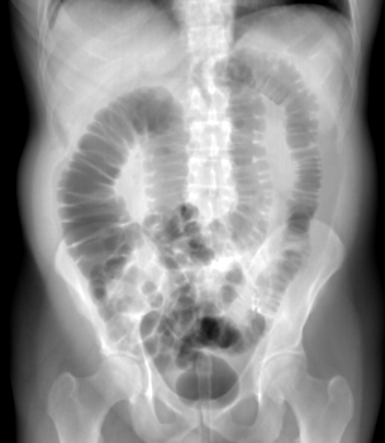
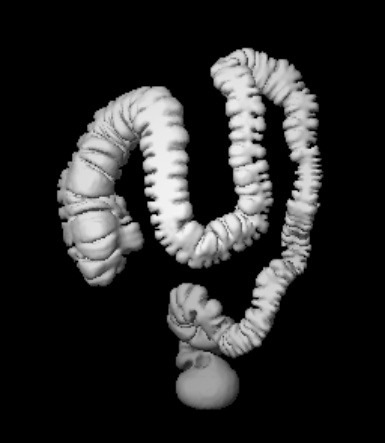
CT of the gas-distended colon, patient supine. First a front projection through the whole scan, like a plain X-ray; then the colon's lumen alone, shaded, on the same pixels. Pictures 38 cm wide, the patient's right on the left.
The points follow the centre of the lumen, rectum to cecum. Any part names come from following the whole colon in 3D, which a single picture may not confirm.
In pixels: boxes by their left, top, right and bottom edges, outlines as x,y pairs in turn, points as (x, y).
Rectum: (203, 399), (225, 383), (199, 361), (191, 348).
Rectosigmoid region: (191, 348), (220, 334), (211, 336).
Sigmoid colon: (211, 336), (181, 322), (188, 301), (210, 320), (231, 344), (249, 338), (267, 310), (280, 277), (284, 273).
Sigmoid-descending junction: (284, 273), (294, 249), (297, 225), (299, 218).
Descending colon: (299, 218), (308, 186), (302, 150), (300, 111), (283, 88).
Splenic flexure: (283, 88), (250, 70), (224, 73).
Transverse colon: (224, 73), (241, 98), (245, 137), (248, 175), (251, 214), (225, 235), (192, 245), (172, 215), (167, 177), (165, 138), (156, 112).
Hepatic flexure: (156, 112), (127, 114), (114, 127).
Ascending colon: (114, 127), (96, 161), (92, 169).
Cecum-ascending junction: (92, 169), (87, 207).
Cecum: (87, 207), (104, 242).
The colon measures 140 cm along its middle. It holds 1,340 mL of gas and 20 mL of fluid. The lumen is widest in the cecum-ascending junction (4.0 cm). Above the iliac crests, the splenic flexure rises 15 cm and the hepatic flexure 10 cm. The transverse colon reaches down to 3 cm below the iliac crests.